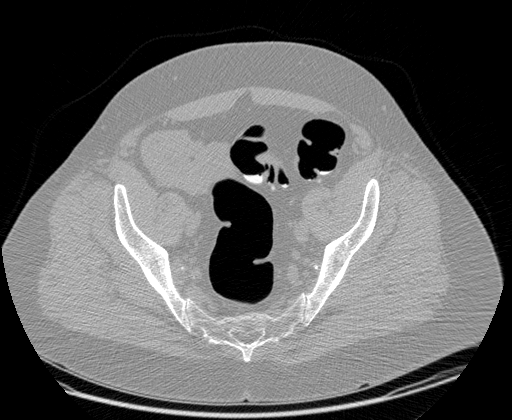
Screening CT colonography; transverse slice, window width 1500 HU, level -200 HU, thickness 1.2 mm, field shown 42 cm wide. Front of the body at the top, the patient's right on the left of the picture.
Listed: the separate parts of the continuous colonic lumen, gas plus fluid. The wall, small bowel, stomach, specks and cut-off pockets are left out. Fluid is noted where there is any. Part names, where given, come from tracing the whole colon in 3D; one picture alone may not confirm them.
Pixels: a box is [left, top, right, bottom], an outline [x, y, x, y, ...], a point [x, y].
Position: supine, as the fluid layers on the posterior side.
The slice lies about 10 cm below the iliac crests. The open lumen of the colon shows in 5 places.
1. Rectum near the sigmoid colon, near the midline: [210, 180, 272, 302]; 3.7 cm wide.
2. Sigmoid colon, near the midline: [231, 140, 266, 183]; 1.9 cm wide; about 15% fluid, contrast-tagged, about 540 HU, up to 9 mm deep, fluid at [244, 173, 262, 183].
3. Sigmoid colon, near the midline: [244, 126, 262, 136]; 0.8 cm wide.
4. Sigmoid colon, on the patient's left: [279, 171, 287, 186]; 0.7 cm wide.
5. Sigmoid colon, on the patient's left: [298, 120, 344, 178]; 2.4 cm wide; gas, with bright residue at its wall.